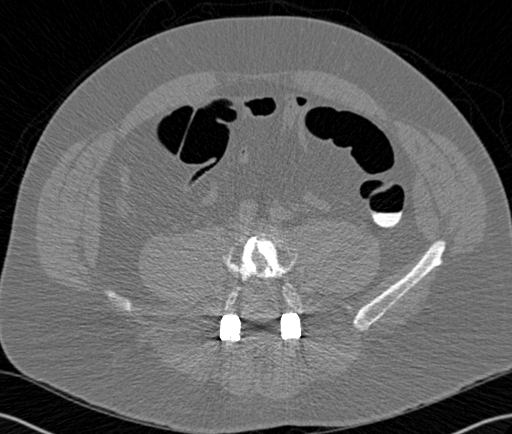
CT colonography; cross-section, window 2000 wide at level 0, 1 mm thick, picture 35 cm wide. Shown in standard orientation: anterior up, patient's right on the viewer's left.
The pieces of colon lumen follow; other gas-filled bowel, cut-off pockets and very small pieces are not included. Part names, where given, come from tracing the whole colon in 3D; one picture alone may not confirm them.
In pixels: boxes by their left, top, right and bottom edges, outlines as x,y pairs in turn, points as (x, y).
Patient supine: fluid settles along the posterior wall.
Level: about 1 cm below the iliac crests. Colon lumen: 5 pieces.
Cecum, on the patient's right, at outline (185,106,190,107,192,111,177,150,174,153,159,138,158,128,164,118): 1.8 cm wide, filled with gas. Cecum, on the patient's right, at outline (220,100,227,101,228,104,225,105,235,112,232,120,227,121,220,117,214,119,228,130,225,148,211,167,193,179,197,172,213,164,217,158,212,156,195,163,182,160,180,155,188,130,199,109,204,109): 2.6 cm wide, gas-filled, no fluid. Sigmoid colon near the descending colon, on the patient's left, at outline (319,107,350,112,374,125,389,143,393,160,391,166,382,171,368,172,352,155,351,145,337,145,331,137,322,138,314,134,306,125,306,117,308,112): 2.5 cm wide, gas only. Junction of the sigmoid and descending colon, on the patient's left, at (l=360, t=181, r=380, b=197): 0.8 cm wide, gas-filled, no fluid. Junction of the sigmoid and descending colon, on the patient's left, at (l=370, t=185, r=403, b=226): 2.1 cm wide, fluid fills about 35%, contrast-tagged, about 1000 HU, up to 12 mm deep, fluid at (l=372, t=210, r=401, b=226).
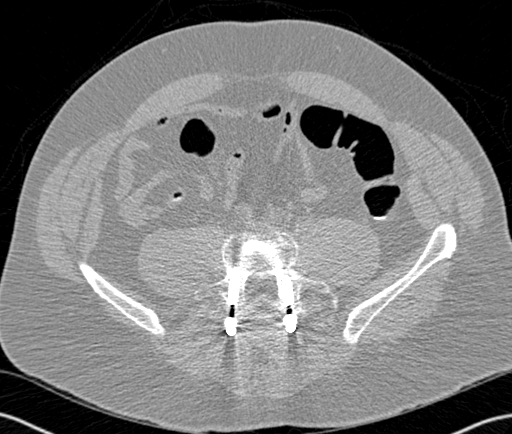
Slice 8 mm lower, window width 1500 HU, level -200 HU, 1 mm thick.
The open lumen of the colon shows in 3 places.
Cecum, on the patient's right, at (l=180, t=119, r=214, b=155): 2.0 cm wide, no fluid. Sigmoid colon near the descending colon, on the patient's left, at outline (311,106,341,111,344,119,351,115,378,126,392,150,392,172,365,179,357,170,354,160,356,152,351,151,359,140,354,139,347,147,338,145,343,131,341,124,334,132,330,146,319,147,311,141,300,124,303,112): 2.6 cm wide, filled with gas. Junction of the sigmoid and descending colon, on the patient's left, at (l=364, t=186, r=398, b=219): 1.7 cm wide, a trace of fluid.
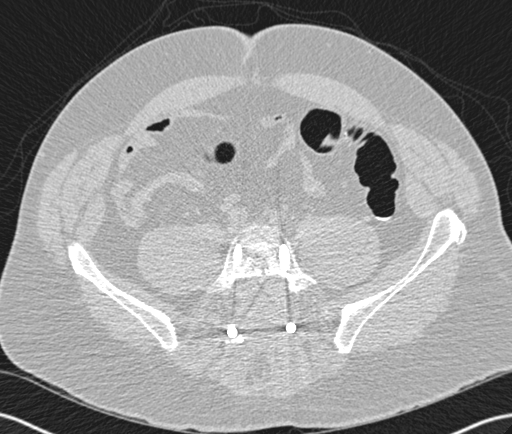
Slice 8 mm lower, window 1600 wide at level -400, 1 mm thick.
3 separate pieces of colon lumen.
Sigmoid colon, near the midline, at (l=216, t=143, r=233, b=162): 1.1 cm wide, no fluid. Sigmoid colon, on the patient's left, at (l=301, t=109, r=340, b=152): 1.9 cm wide, filled with gas. Junction of the sigmoid and descending colon, on the patient's left, at outline (370,133,385,143,395,165,389,175,391,179,397,181,397,187,393,192,394,208,387,220,376,218,367,199,371,188,360,182,360,176,355,170,357,152,367,142,367,138,363,139): 2.5 cm wide, gas only.